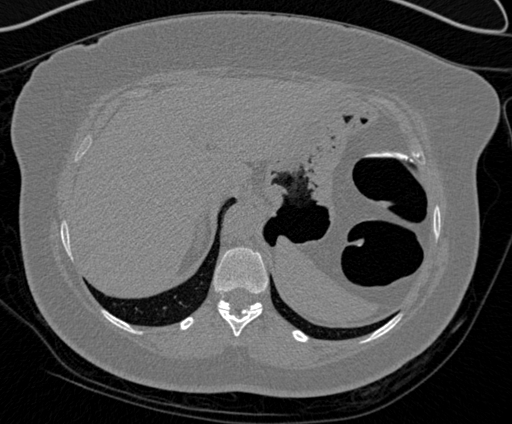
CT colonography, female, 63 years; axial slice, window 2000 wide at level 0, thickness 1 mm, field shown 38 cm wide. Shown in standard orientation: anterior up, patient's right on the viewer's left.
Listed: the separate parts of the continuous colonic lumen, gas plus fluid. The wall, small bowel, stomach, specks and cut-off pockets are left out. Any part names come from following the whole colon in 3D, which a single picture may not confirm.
Pixels: a box is [left, top, right, bottom], an outline [x, y, x, y, ...], a point [x, y].
Patient prone (lying on the front): fluid settles along the anterior wall.
Height: about 15 cm above the top of the iliac crests. Colon lumen: 2 pieces.
| Part | Side | Place | Width | Content |
| --- | --- | --- | --- | --- |
| descending colon | on the patient's left | [341, 221, 422, 285] | 4.1 cm | gas-filled, no fluid |
| transverse colon near the left colic (splenic) flexure | on the patient's left | outline [383, 152, 400, 153, 411, 160, 401, 159, 400, 162, 424, 192, 425, 215, 420, 221, 403, 218, 389, 209, 394, 202, 370, 198, 355, 184, 353, 170, 356, 163, 367, 154] | 3.6 cm | fluid fills about 10%, contrast-tagged, about 640 HU, up to 8 mm deep, fluid at [364, 152, 408, 161] |